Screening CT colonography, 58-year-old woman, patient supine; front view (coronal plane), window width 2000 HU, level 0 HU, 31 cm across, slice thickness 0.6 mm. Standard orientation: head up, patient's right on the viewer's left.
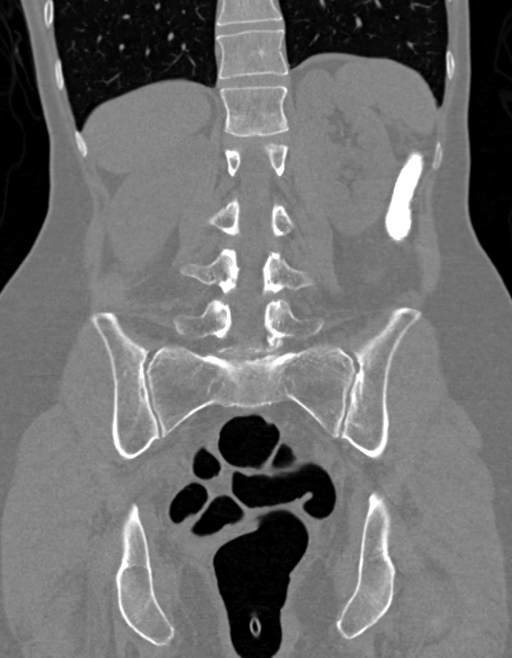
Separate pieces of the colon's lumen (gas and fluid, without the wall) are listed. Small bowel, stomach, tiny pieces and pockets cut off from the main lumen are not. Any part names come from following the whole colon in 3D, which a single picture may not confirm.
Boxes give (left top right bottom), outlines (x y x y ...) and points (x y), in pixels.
4 separate pieces of colon lumen.
1. Rectum, near the midline: outline (279 511 300 521 307 535 306 545 288 573 284 601 279 608 278 648 270 657 242 657 232 641 214 558 221 546 257 531 263 517); 4.4 cm wide; gas only.
2. Colon, near the midline: (219 416 278 465); 2.9 cm wide; gas only.
3. Colon, near the midline: (273 445 291 465); 0.8 cm wide; no fluid.
4. Colon, on the patient's left: outline (412 154 421 156 422 167 409 201 411 222 407 234 401 239 394 239 386 229 385 218 399 173); 1.6 cm wide; filled with fluid, contrast-tagged, about 1820 HU.